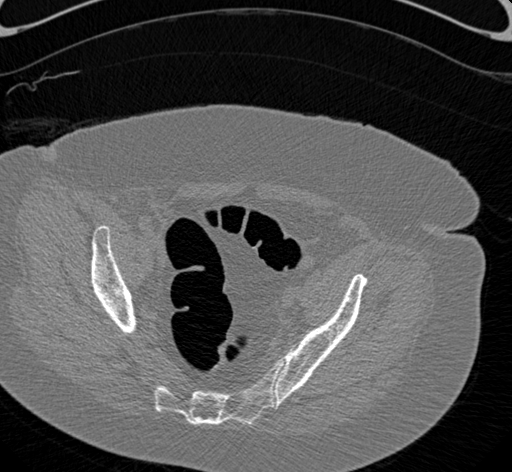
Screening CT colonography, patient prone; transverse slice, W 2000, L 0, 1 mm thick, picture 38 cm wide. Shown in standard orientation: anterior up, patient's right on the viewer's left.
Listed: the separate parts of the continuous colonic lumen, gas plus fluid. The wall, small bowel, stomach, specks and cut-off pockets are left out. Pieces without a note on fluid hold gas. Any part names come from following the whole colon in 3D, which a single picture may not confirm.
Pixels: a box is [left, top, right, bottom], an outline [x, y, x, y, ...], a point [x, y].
Height: about 9 cm below the top of the iliac crests. The open lumen of the colon shows in 5 places.
1. Colonic loop, on the patient's right: [166, 218, 231, 369]; 3.5 cm wide.
2. Colonic loop, on the patient's right: [206, 211, 217, 225]; 0.7 cm wide.
3. Colonic loop, on the patient's right: [221, 206, 244, 232]; 1.5 cm wide.
4. Colonic loop: [226, 346, 238, 359]; 0.6 cm wide.
5. Colonic loop, near the midline: outline [251, 212, 257, 212, 273, 220, 282, 233, 282, 239, 291, 239, 296, 243, 300, 256, 293, 267, 289, 268, 288, 264, 285, 264, 280, 270, 272, 267, 259, 256, 258, 250, 263, 240, 258, 239, 254, 245, 248, 242, 244, 233]; 2.1 cm wide.